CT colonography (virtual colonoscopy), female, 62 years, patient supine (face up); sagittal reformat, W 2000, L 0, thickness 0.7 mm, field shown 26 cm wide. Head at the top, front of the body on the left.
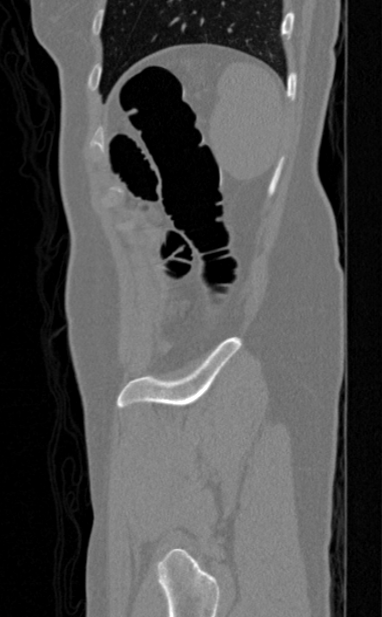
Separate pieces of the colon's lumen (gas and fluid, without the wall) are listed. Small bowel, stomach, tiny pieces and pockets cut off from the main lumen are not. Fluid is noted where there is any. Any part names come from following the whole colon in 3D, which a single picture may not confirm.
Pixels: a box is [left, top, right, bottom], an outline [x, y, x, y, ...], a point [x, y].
The plane lies 10 cm left of the midline. 2 separate pieces of colon lumen.
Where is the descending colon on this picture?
Descending colon running into the splenic flexure, outline [149, 67, 167, 70, 179, 82, 180, 99, 195, 117, 193, 127, 200, 135, 197, 145, 206, 145, 214, 159, 221, 196, 214, 203, 221, 206, 221, 213, 214, 220, 222, 222, 226, 245, 199, 251, 165, 210, 159, 167, 142, 130, 129, 117, 139, 110, 125, 110, 120, 101, 124, 85], 3.9 cm wide, gas-filled; some tagged residue lies along the wall; [203, 251, 235, 285], 1.6 cm wide.